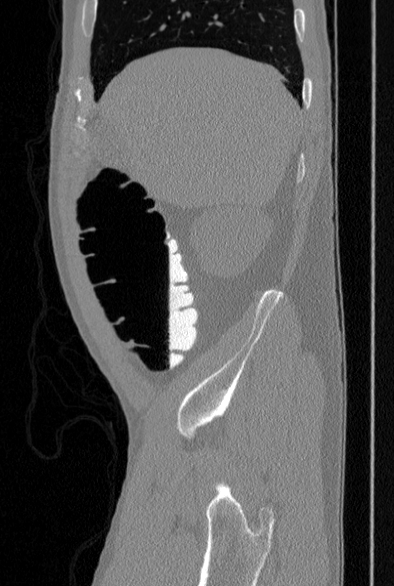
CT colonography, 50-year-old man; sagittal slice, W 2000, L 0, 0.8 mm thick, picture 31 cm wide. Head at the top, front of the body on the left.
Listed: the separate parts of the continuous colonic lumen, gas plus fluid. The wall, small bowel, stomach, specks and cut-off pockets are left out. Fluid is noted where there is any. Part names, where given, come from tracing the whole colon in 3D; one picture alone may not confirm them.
In pixels: boxes by their left, top, right and bottom edges, outlines as x,y pairs in turn, points as (x, y).
Patient supine: fluid settles along the back wall.
The plane lies 11 cm right of the midline. Colon lumen: one piece.
Colonic loop at outline (107,168,127,177,119,189,132,182,142,187,142,198,153,202,145,211,157,212,163,232,176,240,187,280,175,284,187,286,193,297,180,309,197,316,190,348,163,352,182,355,173,366,166,358,163,369,150,369,134,348,151,346,118,335,114,326,126,318,110,321,95,291,117,280,92,283,88,274,86,258,96,254,82,252,80,235,96,227,81,227,78,200): 5.6 cm wide, fluid fills about 20%, tagged bright, near 900 HU, up to 27 mm deep, fluid at (l=163, t=233, r=197, b=350) and (l=166, t=353, r=183, b=366).